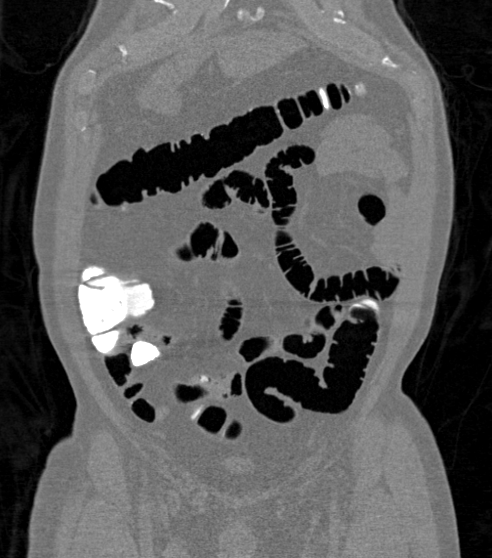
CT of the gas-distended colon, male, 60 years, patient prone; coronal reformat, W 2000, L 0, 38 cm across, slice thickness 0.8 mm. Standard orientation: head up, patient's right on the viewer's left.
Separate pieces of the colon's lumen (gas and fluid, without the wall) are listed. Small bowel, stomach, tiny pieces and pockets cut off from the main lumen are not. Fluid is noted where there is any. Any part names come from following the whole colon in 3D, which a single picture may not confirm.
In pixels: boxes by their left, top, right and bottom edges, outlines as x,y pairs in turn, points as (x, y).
The open lumen of the colon shows in 8 places.
| Part | Side | Place | Width | Content |
| --- | --- | --- | --- | --- |
| cecum | on the patient's right | outline (90,266,104,268,106,274,117,276,122,281,134,281,127,285,147,285,154,301,144,313,130,315,109,327,120,331,111,352,98,350,91,340,91,333,103,332,107,327,88,331,83,324,78,297,84,297,86,293,78,288,84,283,81,273) | 3.7 cm | fluid-filled, almost no gas, tagged bright, near 1490 HU |
| transverse colon | on the patient's right | outline (268,106,274,110,282,129,280,134,256,144,249,154,222,166,212,176,202,172,194,179,190,174,187,184,181,180,176,191,157,185,155,193,149,195,148,189,142,188,139,201,107,204,102,198,97,187,99,177,121,161,131,163,138,149,148,153,168,142,174,153,175,144,179,149,182,140,190,144,198,134,208,140,214,128,228,126,233,119) | 3.0 cm | gas |
| sigmoid colon | on the patient's right | (l=198, t=406, r=225, b=431) | 1.7 cm | gas-filled; some tagged residue lies along the wall |
| sigmoid colon | near the midline | (l=227, t=423, r=238, b=436) | 0.7 cm | gas |
| sigmoid colon near the descending colon | on the patient's left | outline (364,300,377,306,376,336,370,342,371,353,365,354,367,361,361,370,363,377,358,378,360,385,346,408,334,413,304,408,300,400,269,385,263,393,282,401,293,415,278,421,260,412,247,391,249,368,268,357,280,358,284,363,295,360,313,370,317,385,327,389,324,370,335,367,328,361,329,353,332,344,339,343,334,335,345,320,358,324,350,316,351,308) | 2.6 cm | gas, with bright residue at its wall |
| transverse colon | on the patient's left | outline (291,98,294,100,301,118,301,122,297,126,292,128,285,123,280,111,276,111,279,110,278,103,280,101) | 1.4 cm | gas |
| transverse colon | on the patient's left | outline (310,91,315,92,321,105,321,112,316,115,310,110,309,115,307,117,300,105,300,101,298,98,299,96,305,97,307,93) | 1.3 cm | gas-filled; some tagged residue lies along the wall |
| transverse colon near the splenic flexure | on the patient's left | (l=327, t=84, r=340, b=108) | 0.8 cm | gas-filled; some tagged residue lies along the wall |